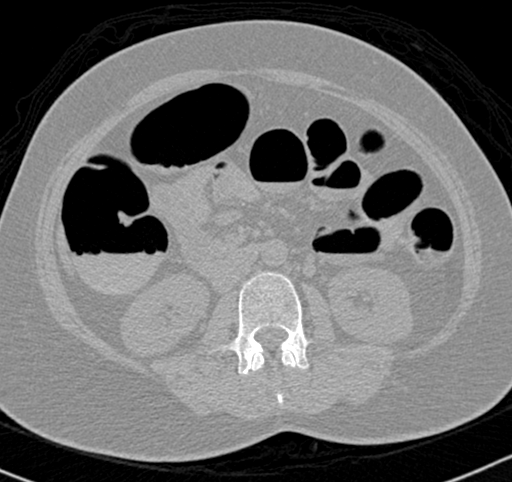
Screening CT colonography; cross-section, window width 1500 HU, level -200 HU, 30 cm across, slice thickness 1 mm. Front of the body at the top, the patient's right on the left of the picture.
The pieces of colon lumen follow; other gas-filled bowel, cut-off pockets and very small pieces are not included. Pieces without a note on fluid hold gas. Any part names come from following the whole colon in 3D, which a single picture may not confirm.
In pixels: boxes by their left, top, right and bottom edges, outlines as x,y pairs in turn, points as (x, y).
Patient supine: fluid settles along the posterior wall.
The slice lies about 5 cm above the top of the iliac crests. Colon lumen: 4 pieces.
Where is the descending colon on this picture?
On the patient's left, (l=412, t=209, r=451, b=268), 2.0 cm wide, part gas, part fluid.
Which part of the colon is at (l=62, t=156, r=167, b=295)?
Ascending colon near the cecum, 4.1 cm wide, fluid fills about 30%, not tagged, about 70 HU, up to 26 mm deep, fluid at (l=75, t=251, r=165, b=295).
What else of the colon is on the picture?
Transverse colon, on the patient's right, (l=131, t=84, r=248, b=172), 4.0 cm wide, fluid fills about 5%, not tagged, about 30 HU, up to 5 mm deep, fluid at (l=140, t=164, r=179, b=172).
Transverse colon, near the midline, (l=250, t=130, r=306, b=194), 3.3 cm wide, about 15% fluid, untagged (40 HU), up to 8 mm deep, fluid at (l=256, t=181, r=298, b=194).
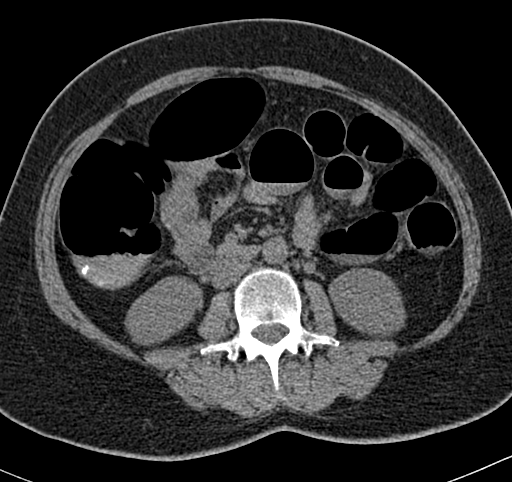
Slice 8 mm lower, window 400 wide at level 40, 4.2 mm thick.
Colon lumen: 4 pieces.
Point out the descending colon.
On the patient's left, (l=409, t=204, r=453, b=252), 2.5 cm wide, about 10% fluid, untagged (-10 HU), up to 6 mm deep, fluid at (l=423, t=243, r=445, b=252).
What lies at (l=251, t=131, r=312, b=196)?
Transverse colon, 3.5 cm wide, about 20% fluid, not tagged, about 50 HU, up to 9 mm deep, fluid at (l=258, t=181, r=305, b=196).
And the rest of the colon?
Ascending colon near the cecum, on the patient's right, (l=61, t=141, r=167, b=289), 3.7 cm wide, about 20% fluid, untagged (70 HU), up to 23 mm deep, fluid at (l=74, t=250, r=154, b=289).
Transverse colon, on the patient's right, (l=155, t=80, r=261, b=158), 4.1 cm wide.
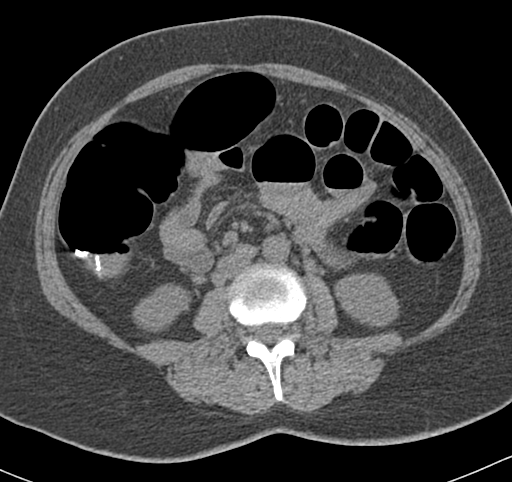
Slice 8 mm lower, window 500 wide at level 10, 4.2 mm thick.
Colon lumen: 4 pieces.
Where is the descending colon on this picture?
On the patient's left, (l=408, t=205, r=454, b=259), 2.6 cm wide.
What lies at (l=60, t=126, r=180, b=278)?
Cecum near the ascending colon, 4.4 cm wide, fluid fills about 10%, up to 18 mm deep, fluid at (l=75, t=248, r=133, b=278).
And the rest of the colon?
Transverse colon, on the patient's right, (l=175, t=74, r=273, b=149), 3.9 cm wide.
Transverse colon, near the midline, (l=253, t=137, r=313, b=205), 3.3 cm wide, fluid fills about 35%, not tagged, about 60 HU, up to 16 mm deep, fluid at (l=257, t=179, r=309, b=205).